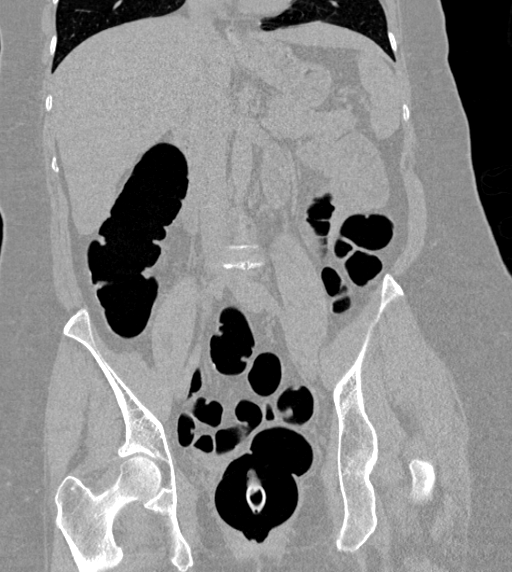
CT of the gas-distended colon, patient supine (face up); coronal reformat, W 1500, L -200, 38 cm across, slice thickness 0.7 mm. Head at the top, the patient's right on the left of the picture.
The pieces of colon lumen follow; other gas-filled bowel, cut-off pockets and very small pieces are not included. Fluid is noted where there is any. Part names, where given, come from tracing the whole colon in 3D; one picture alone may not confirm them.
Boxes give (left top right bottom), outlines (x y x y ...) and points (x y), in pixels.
Colon lumen: 9 pieces.
1. Ascending colon near the cecum, on the patient's right: outline (161 143 172 145 183 155 186 190 174 218 162 226 164 236 151 240 159 248 156 260 139 273 146 280 153 278 157 285 148 318 140 332 124 336 112 329 97 294 112 283 93 282 88 252 93 241 106 245 106 238 99 233 101 226 111 217 135 166 146 152); 4.3 cm wide.
2. Sigmoid colon, near the midline: (210 308 253 374); 2.3 cm wide.
3. Rectum, near the midline: outline (273 428 302 436 310 446 311 461 301 474 290 474 297 493 291 514 269 529 262 541 257 541 227 523 217 510 215 494 229 464 251 455 254 437) (without the non-lumen island at outline (249 468 252 468 256 471 261 479 262 486 265 489 267 496 263 509 259 514 256 515 251 512 245 500 245 483 247 478 246 472)); 3.7 cm wide; gas-filled; some tagged residue lies along the wall.
4. Sigmoid colon, near the midline: (248 353 280 394); 2.2 cm wide.
5. Loop of colon, near the midline: (251 491 261 503); 0.6 cm wide; gas-filled; some tagged residue lies along the wall.
6. Sigmoid colon, on the patient's left: (278 387 312 422); 1.7 cm wide.
7. Descending colon, on the patient's left: (335 240 351 256); 1.0 cm wide.
8. Descending colon, on the patient's left: (341 214 391 249); 2.4 cm wide.
9. Descending colon, on the patient's left: (346 251 381 284); 2.1 cm wide.